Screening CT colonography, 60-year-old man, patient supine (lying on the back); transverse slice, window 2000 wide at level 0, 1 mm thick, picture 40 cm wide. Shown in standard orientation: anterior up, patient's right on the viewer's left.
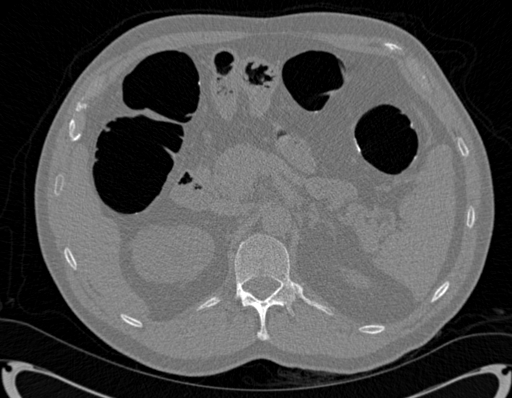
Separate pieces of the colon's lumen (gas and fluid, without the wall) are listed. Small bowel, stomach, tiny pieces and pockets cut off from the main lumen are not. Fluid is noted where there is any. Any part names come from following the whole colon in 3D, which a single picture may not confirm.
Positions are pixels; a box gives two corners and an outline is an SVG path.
Level: about 13 cm above the top of the iliac crests. 4 separate pieces of colon lumen.
1. Right colic (hepatic) flexure running into the ascending colon, on the patient's right: x1=93 y1=116 x2=182 y2=213; 5.4 cm wide.
2. Transverse colon near the right colic (hepatic) flexure, on the patient's right: x1=123 y1=51 x2=199 y2=121; 4.8 cm wide.
3. Transverse colon near the splenic flexure, on the patient's left: x1=282 y1=51 x2=342 y2=110; 3.5 cm wide.
4. Descending colon running into the splenic flexure, on the patient's left: x1=355 y1=105 x2=417 y2=173; 4.2 cm wide; gas-filled; some tagged residue lies along the wall.
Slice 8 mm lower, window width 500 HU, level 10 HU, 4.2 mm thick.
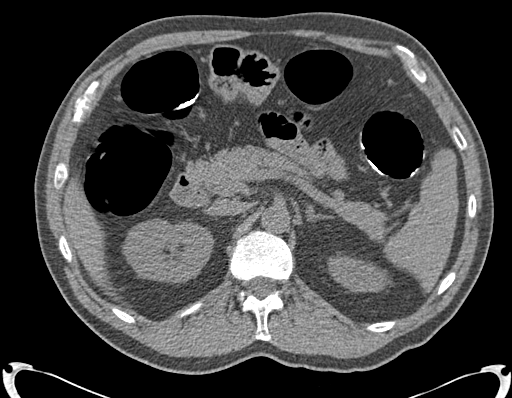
5 separate pieces of colon lumen.
1. Right colic (hepatic) flexure running into the ascending colon, on the patient's right: x1=86 y1=127 x2=170 y2=214; 4.8 cm wide.
2. Transverse colon near the right colic (hepatic) flexure, on the patient's right: x1=122 y1=52 x2=197 y2=112; 4.1 cm wide; gas-filled; some tagged residue lies along the wall.
3. Transverse colon near the right colic (hepatic) flexure, on the patient's right: x1=167 y1=110 x2=187 y2=117; 0.5 cm wide.
4. Transverse colon near the splenic flexure, on the patient's left: x1=286 y1=51 x2=351 y2=102; 4.0 cm wide.
5. Descending colon running into the splenic flexure, on the patient's left: x1=363 y1=112 x2=422 y2=177; 4.0 cm wide; gas-filled; some tagged residue lies along the wall.
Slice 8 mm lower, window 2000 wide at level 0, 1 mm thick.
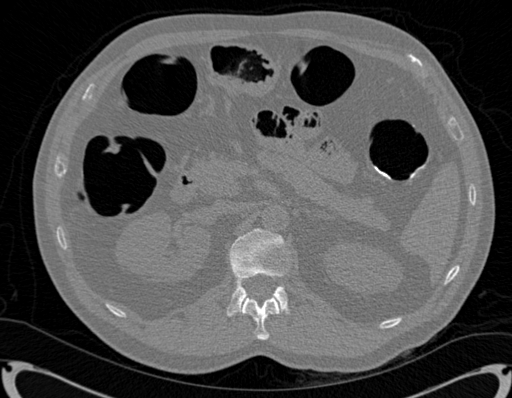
Colon lumen: 4 pieces.
1. Right colic (hepatic) flexure running into the ascending colon, on the patient's right: x1=84 y1=136 x2=164 y2=215; 4.0 cm wide.
2. Transverse colon near the right colic (hepatic) flexure, on the patient's right: x1=122 y1=55 x2=196 y2=114; 4.0 cm wide.
3. Transverse colon, on the patient's left: x1=291 y1=46 x2=354 y2=105; 3.5 cm wide.
4. Descending colon near the splenic flexure, on the patient's left: x1=370 y1=120 x2=427 y2=179; 3.9 cm wide; gas-filled; some tagged residue lies along the wall.